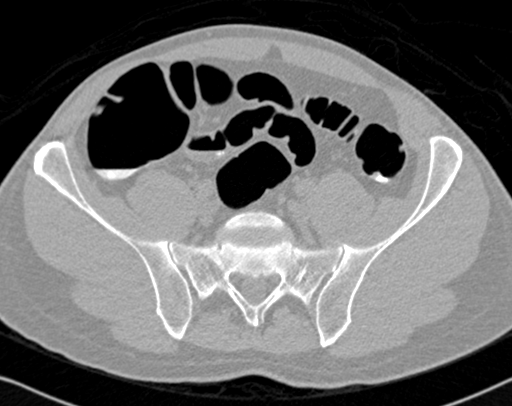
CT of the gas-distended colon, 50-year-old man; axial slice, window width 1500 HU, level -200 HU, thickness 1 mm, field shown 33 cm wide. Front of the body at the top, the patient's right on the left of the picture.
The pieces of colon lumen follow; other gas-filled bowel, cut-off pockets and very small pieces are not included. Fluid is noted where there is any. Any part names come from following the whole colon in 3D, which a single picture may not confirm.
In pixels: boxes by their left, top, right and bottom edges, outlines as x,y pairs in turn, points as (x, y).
Position: supine (face up), as the fluid layers on the posterior side.
Level: about 5 cm below the iliac crests. The open lumen of the colon shows in 7 places.
1. Cecum near the ascending colon, on the patient's right: (l=88, t=63, r=188, b=178); 4.4 cm wide; about 5% fluid, tagged bright, near 450 HU, up to 8 mm deep, fluid at (l=95, t=167, r=137, b=178).
2. Cecum, on the patient's right: (l=170, t=62, r=195, b=108); 1.4 cm wide.
3. Cecum, on the patient's right: (l=197, t=65, r=231, b=103); 1.9 cm wide.
4. Sigmoid colon, near the midline: outline (259,142,274,147,289,164,290,171,275,185,266,187,256,199,239,207,230,206,220,196,217,175,231,160); 2.9 cm wide.
5. Sigmoid colon, on the patient's left: outline (318,98,325,98,327,100,327,108,333,102,335,102,350,111,335,129,323,126,323,118,321,118,317,123,315,122,306,110,309,100,315,100); 1.3 cm wide.
6. Sigmoid colon near the descending colon, on the patient's left: (l=339, t=116, r=357, b=135); 0.4 cm wide.
7. Junction of the sigmoid and descending colon, on the patient's left: (l=356, t=124, r=404, b=175); 2.4 cm wide.
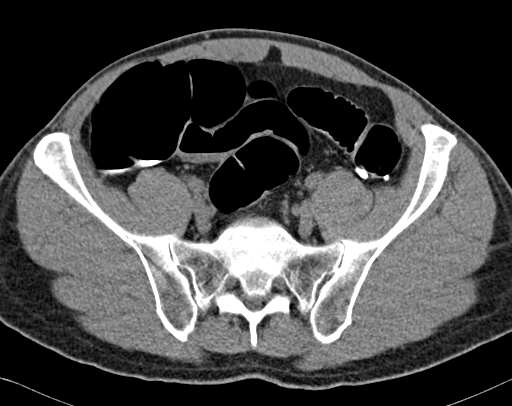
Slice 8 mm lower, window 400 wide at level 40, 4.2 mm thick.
The open lumen of the colon shows in 5 places.
1. Cecum near the ascending colon, on the patient's right: (l=93, t=62, r=188, b=172); 4.7 cm wide; under 5% fluid, tagged bright, near 740 HU, up to 6 mm deep, fluid at (l=138, t=157, r=160, b=165) and (l=102, t=167, r=125, b=172).
2. Cecum, on the patient's right: (l=190, t=61, r=243, b=123); 3.1 cm wide.
3. Sigmoid colon, near the midline: outline (266,138,282,144,295,156,295,170,287,171,283,180,269,187,258,185,261,192,248,202,229,210,221,209,212,199,213,178,230,158,249,177,248,168,237,154,252,142); 2.8 cm wide.
4. Sigmoid colon near the descending colon, on the patient's left: outline (297,89,316,90,328,94,334,101,339,98,361,112,364,124,355,136,350,150,351,142,341,144,341,140,336,139,328,129,311,123,293,108,290,96); 2.1 cm wide.
5. Junction of the sigmoid and descending colon, on the patient's left: outline (377,126,386,128,392,132,395,137,392,146,398,149,396,159,387,170,388,165,385,161,377,161,373,169,369,170,362,161,356,158,373,129); 1.8 cm wide.
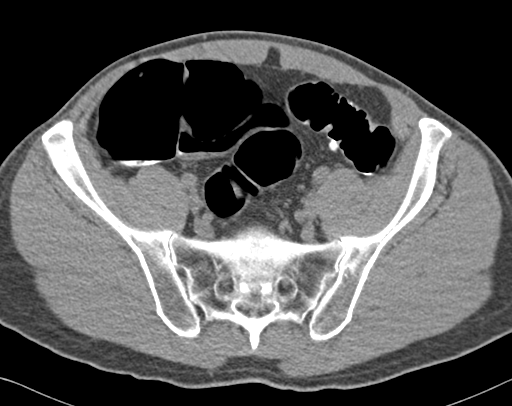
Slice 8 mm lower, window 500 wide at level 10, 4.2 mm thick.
Colon lumen: 5 pieces.
1. Cecum near the ascending colon, on the patient's right: outline (156,60,181,65,179,76,184,95,191,78,187,62,230,64,241,74,240,89,251,84,258,100,231,126,210,137,198,136,182,109,175,120,171,156,151,164,121,164,101,127,101,107,111,89,131,71,136,71,136,81,148,80,152,73,142,66); 4.6 cm wide; a little fluid, tagged bright, near 260 HU, up to 5 mm deep, fluid at (l=116, t=158, r=161, b=165).
2. Sigmoid colon, near the midline: outline (217,174,221,175,227,181,233,200,235,204,239,206,230,213,219,214,208,203,206,186,210,179); 1.6 cm wide.
3. Sigmoid colon, near the midline: (l=225, t=168, r=254, b=192); 0.4 cm wide.
4. Sigmoid colon, near the midline: (l=235, t=132, r=299, b=184); 3.1 cm wide.
5. Sigmoid colon near the descending colon, on the patient's left: outline (319,83,331,89,330,97,337,95,336,105,343,99,355,113,360,111,364,114,362,119,366,121,369,135,377,128,387,131,392,147,384,161,376,161,371,170,359,169,341,146,344,139,341,136,336,139,329,134,335,128,333,121,315,129,312,117,302,119,297,116,293,108,296,89); 2.0 cm wide; gas, with bright residue at its wall.